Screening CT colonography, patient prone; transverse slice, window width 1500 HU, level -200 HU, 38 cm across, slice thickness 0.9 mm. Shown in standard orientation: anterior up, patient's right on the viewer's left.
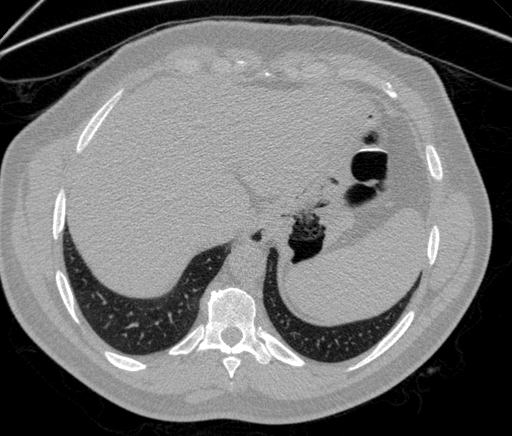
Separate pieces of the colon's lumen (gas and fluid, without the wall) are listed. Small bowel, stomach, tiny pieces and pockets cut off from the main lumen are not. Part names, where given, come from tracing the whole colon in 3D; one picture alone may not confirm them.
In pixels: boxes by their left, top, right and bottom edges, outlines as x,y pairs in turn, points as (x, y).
Height: about 21 cm above the iliac crests. 2 separate pieces of colon lumen.
1. Left colic (splenic) flexure, on the patient's left: outline (358,184,372,188,374,192,365,199,357,202,351,202,350,199,353,198,348,196,352,195,349,193,352,192,354,186); 1.1 cm wide; gas only.
2. Left colic (splenic) flexure, on the patient's left: (l=352, t=152, r=385, b=180); 1.9 cm wide; gas, with bright residue at its wall.